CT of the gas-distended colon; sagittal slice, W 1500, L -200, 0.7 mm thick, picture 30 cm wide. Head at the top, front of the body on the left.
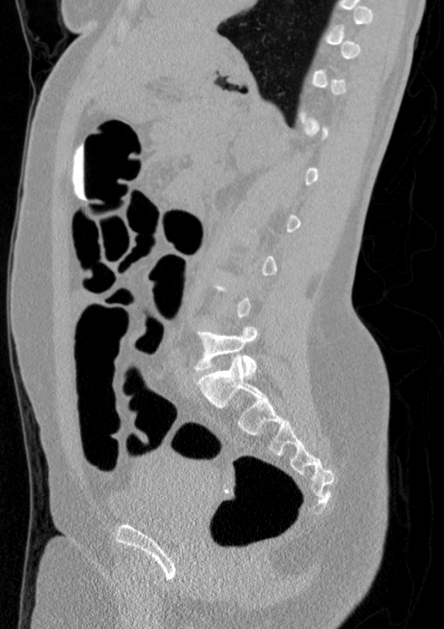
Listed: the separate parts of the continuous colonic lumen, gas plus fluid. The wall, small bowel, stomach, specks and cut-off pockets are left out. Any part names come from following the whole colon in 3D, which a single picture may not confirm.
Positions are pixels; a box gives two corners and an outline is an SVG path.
Patient prone (face down): fluid settles along the anterior wall.
The plane lies 2 cm left of the midline. 5 separate pieces of colon lumen.
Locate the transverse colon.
x1=73 y1=121 x2=139 y2=210, 3.3 cm wide, about 15% fluid, tagged (590 HU), up to 11 mm deep, fluid at x1=73 y1=144 x2=88 y2=199.
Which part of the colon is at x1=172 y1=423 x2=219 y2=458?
Upper rectum or lowest sigmoid colon, 2.1 cm wide, filled with gas.
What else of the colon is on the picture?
Sigmoid colon, x1=75 y1=304 x2=127 y2=470, 3.0 cm wide, gas-filled, no fluid.
Sigmoid colon, outline M134 369L143 383L142 388L167 400L176 413L159 443L141 453L130 452L127 446L131 435L145 447L150 443L145 431L135 423L138 410L131 409L130 406V401L135 394L125 392L124 388L129 371Z, 2.4 cm wide, no fluid.
Rectum, x1=211 y1=456 x2=302 y2=544, 4.2 cm wide, gas-filled, no fluid.